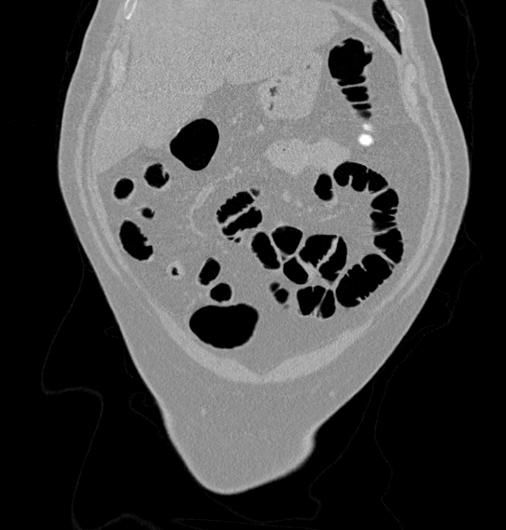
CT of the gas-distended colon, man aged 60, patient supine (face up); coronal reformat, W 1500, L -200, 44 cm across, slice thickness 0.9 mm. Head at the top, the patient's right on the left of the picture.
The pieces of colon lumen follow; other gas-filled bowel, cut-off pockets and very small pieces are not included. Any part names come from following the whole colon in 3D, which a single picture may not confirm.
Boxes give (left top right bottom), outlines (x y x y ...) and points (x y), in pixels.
Colon lumen: 7 pieces.
1. Transverse colon, on the patient's right: (170 119 218 169); 3.4 cm wide; gas-filled, no fluid.
2. Cecum, on the patient's right: (190 305 257 347); 3.5 cm wide; filled with gas.
3. Sigmoid colon, near the midline: (275 289 287 302); 0.9 cm wide; gas-filled, no fluid.
4. Splenic flexure, on the patient's left: (329 39 371 85); 2.8 cm wide; no fluid.
5. Transverse colon near the splenic flexure, on the patient's left: (342 87 367 101); 1.3 cm wide; gas-filled, no fluid.
6. Transverse colon near the splenic flexure, on the patient's left: (353 104 369 109); 0.5 cm wide; filled with gas.
7. Transverse colon, on the patient's left: (359 134 371 145); 0.9 cm wide; filled with fluid, contrast-tagged, about 690 HU.